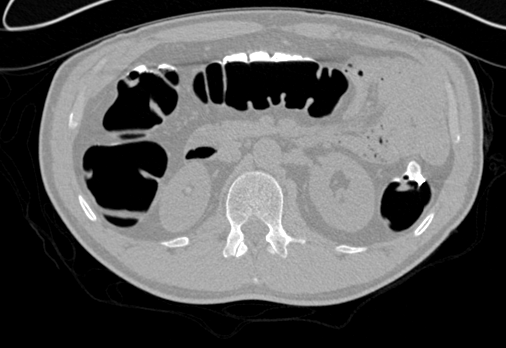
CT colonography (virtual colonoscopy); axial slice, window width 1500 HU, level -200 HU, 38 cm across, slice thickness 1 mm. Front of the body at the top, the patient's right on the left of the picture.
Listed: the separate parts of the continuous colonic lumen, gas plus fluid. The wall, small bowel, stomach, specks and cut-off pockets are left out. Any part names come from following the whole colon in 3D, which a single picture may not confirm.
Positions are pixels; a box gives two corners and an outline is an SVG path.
Patient prone (face down): fluid settles along the front wall.
The slice lies about 10 cm above the top of the iliac crests. Colon lumen: 6 pieces.
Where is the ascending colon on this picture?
On the patient's right, x1=83 y1=142 x2=166 y2=210, 3.7 cm wide, gas only; on the patient's right, x1=105 y1=216 x2=136 y2=225, 0.6 cm wide, gas only.
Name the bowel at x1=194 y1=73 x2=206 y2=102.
Transverse colon, 0.8 cm wide, gas only.
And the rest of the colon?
Transverse colon, on the patient's right, outline M163 64L174 67L177 75L174 84L165 76V68H160L156 74L176 93L173 109L165 114L150 97L148 107L161 119L159 123L147 128H105V114L119 95L118 83L121 80L128 88H132L140 81L138 76L132 79L129 76L133 68L143 65L153 70Z, 2.7 cm wide, fluid fills about 10%, contrast-tagged, about 500 HU, fluid at x1=133 y1=64 x2=175 y2=75.
Transverse colon, across the midline, x1=206 y1=51 x2=347 y2=116, 3.5 cm wide, about 10% fluid, tagged bright, near 820 HU, up to 11 mm deep, fluid at x1=217 y1=51 x2=313 y2=65.
Descending colon, on the patient's left, outline M409 174H419L425 179L429 188V198L420 214L409 226L395 230L390 227L391 221L382 215V198L388 186L396 182V178L399 179L398 185L394 188L395 191L414 190V186L409 183Z, 2.5 cm wide, about 10% fluid, contrast-tagged, about 1360 HU, up to 10 mm deep, fluid at x1=409 y1=174 x2=425 y2=186.